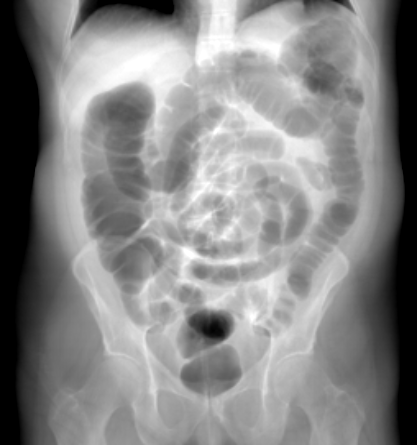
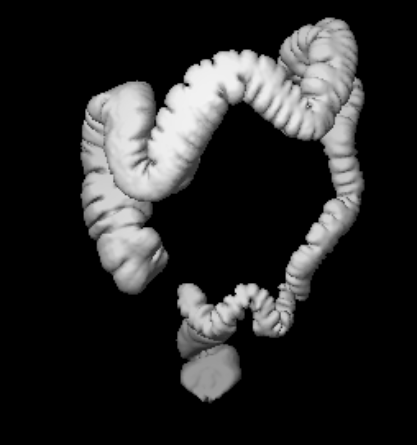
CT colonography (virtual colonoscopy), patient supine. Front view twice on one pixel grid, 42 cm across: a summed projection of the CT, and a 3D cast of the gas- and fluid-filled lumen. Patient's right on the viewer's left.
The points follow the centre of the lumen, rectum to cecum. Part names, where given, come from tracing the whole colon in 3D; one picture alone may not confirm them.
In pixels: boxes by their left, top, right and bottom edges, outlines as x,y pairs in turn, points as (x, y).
Rectum: (217, 393) -> (221, 363) -> (192, 347) -> (192, 337).
Rectosigmoid region: (192, 337) -> (213, 324) -> (211, 327).
Sigmoid colon: (211, 327) -> (189, 297) -> (198, 314) -> (226, 320) -> (249, 295) -> (264, 322) -> (285, 311) -> (289, 292).
Sigmoid-descending junction: (289, 292) -> (300, 274) -> (321, 244) -> (332, 228).
Descending colon: (332, 228) -> (349, 207) -> (346, 169) -> (341, 131) -> (355, 104) -> (349, 90) -> (316, 75) -> (298, 58).
Splenic flexure: (298, 58) -> (321, 39) -> (335, 65) -> (332, 81).
Transverse colon: (332, 81) -> (315, 113) -> (286, 113) -> (263, 83) -> (227, 75) -> (201, 103) -> (183, 137) -> (174, 170) -> (142, 167) -> (129, 132).
Right colic (hepatic) flexure: (129, 132) -> (128, 103) -> (114, 121).
Ascending colon: (114, 121) -> (109, 159) -> (116, 186).
Cecum-ascending junction: (116, 186) -> (121, 220).
Cecum: (121, 220) -> (129, 254) -> (133, 261).
Centerline length 152 cm. Gas 1,920 mL, fluid 60 mL. The largest share of the fluid, 30 mL, is in the ascending colon. Widest in the cecum-ascending junction, 4.7 cm. Above the top of the iliac crests, the splenic flexure rises 19 cm and the hepatic flexure 13 cm.